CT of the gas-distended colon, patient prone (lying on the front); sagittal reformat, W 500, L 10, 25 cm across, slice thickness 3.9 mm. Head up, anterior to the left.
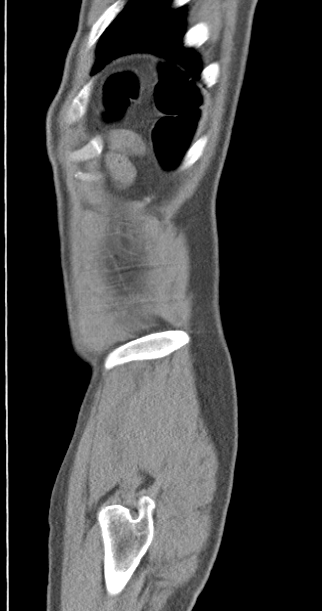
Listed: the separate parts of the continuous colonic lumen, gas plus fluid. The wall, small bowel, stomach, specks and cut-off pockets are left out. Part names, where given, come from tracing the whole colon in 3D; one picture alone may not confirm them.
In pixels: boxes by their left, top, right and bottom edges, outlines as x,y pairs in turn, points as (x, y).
The plane lies 13 cm left of the midline. 2 separate pieces of colon lumen.
1. Left colic (splenic) flexure running into the transverse colon: (l=106, t=76, r=135, b=112); 1.8 cm wide; gas-filled, no fluid.
2. Descending colon running into the left colic (splenic) flexure: (l=154, t=67, r=198, b=165); 2.8 cm wide; gas-filled, no fluid.